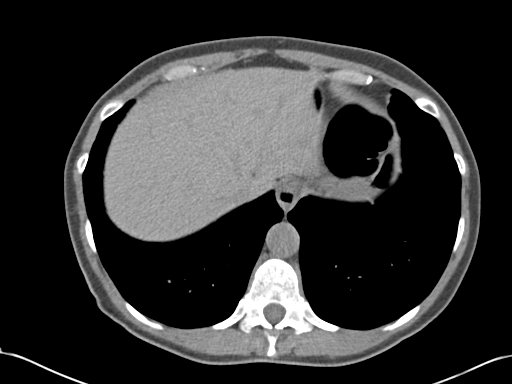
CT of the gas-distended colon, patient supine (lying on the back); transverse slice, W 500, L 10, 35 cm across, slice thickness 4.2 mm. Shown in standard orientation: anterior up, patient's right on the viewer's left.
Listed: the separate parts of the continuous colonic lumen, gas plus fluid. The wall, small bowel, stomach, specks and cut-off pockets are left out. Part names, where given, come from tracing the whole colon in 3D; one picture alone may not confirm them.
Pixels: a box is [left, top, right, bottom], an outline [x, y, x, y, ...], a point [x, y].
The slice lies about 18 cm above the iliac crests. The open lumen of the colon shows in one place.
| Part | Side | Place | Width | Content |
| --- | --- | --- | --- | --- |
| left colic (splenic) flexure | on the patient's left | [325, 108, 389, 174] | 3.3 cm | no fluid |